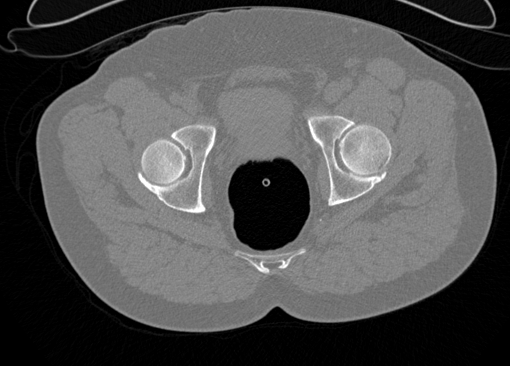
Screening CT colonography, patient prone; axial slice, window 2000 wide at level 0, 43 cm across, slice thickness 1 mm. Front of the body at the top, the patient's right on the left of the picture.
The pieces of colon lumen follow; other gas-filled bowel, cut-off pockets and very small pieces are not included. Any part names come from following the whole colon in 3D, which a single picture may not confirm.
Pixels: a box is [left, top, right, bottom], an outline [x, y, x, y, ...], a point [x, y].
Height: about 13 cm below the top of the iliac crests. Colon lumen: one piece.
1. Rectum, near the midline: [229, 159, 309, 249]; 6.4 cm wide; gas only.